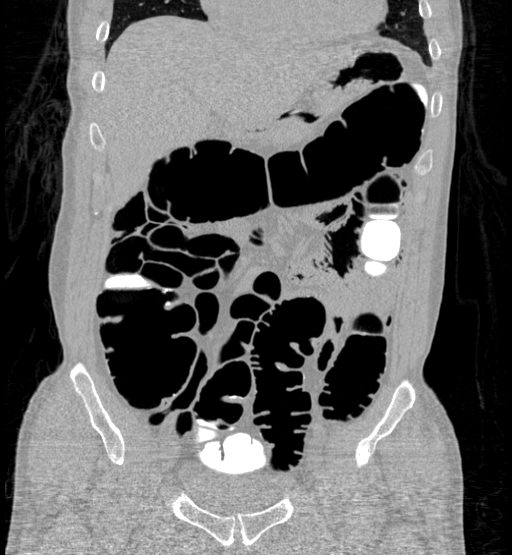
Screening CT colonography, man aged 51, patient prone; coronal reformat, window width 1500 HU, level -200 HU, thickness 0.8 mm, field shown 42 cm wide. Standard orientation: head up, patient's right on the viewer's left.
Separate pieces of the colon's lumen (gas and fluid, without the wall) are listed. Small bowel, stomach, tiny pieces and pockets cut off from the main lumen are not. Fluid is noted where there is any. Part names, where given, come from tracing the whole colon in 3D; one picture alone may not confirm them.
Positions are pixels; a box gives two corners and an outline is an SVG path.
10 separate pieces of colon lumen.
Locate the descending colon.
On the patient's left, x1=361 y1=177 x2=400 y2=276, 3.1 cm wide, fluid fills about 75%, tagged bright, near 1090 HU, fluid at x1=361 y1=201 x2=400 y2=276.
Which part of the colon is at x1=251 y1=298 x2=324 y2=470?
Sigmoid colon, 3.4 cm wide.
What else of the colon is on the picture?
Cecum, on the patient's right, x1=97 y1=289 x2=195 y2=408, 5.6 cm wide, gas, with bright residue at its wall.
Upper cecum or lowest ascending colon, on the patient's right, x1=105 y1=274 x2=150 y2=288, 1.1 cm wide, fluid-filled, almost no gas, contrast-tagged, about 960 HU.
Transverse colon running into the right colic (hepatic) flexure, on the patient's right, x1=148 y1=140 x2=268 y2=222, 5.7 cm wide.
Sigmoid colon, near the midline, outline M232 361H243L247 365L250 374L249 389L244 396L224 394L219 399L224 403L240 405L241 414L233 422H228L222 417L213 418L220 425L226 426L221 428L199 423L197 421L202 417L194 408L200 401L203 387L216 371Z, 2.6 cm wide, about 5% fluid, tagged (750 HU), fluid at x1=197 y1=419 x2=220 y2=426.
Sigmoid colon, on the patient's right, x1=198 y1=429 x2=215 y2=441, 0.9 cm wide, fluid-filled, almost no gas, contrast-tagged, about 770 HU.
Sigmoid colon, near the midline, x1=199 y1=433 x2=265 y2=473, 2.9 cm wide, fluid-filled, almost no gas, tagged (900 HU).
Transverse colon, on the patient's left, outline M398 83L412 88L424 111L419 145L408 162L387 165L388 157L383 155L382 170L343 194L297 205L275 203L268 167L273 155L297 151L307 175L303 154L306 145L323 137L333 122H340L346 129L342 114L349 106L384 85L394 92Z, 5.3 cm wide, gas, with bright residue at its wall.
Junction of the sigmoid and descending colon, on the patient's left, outline M365 314H372L379 320L382 334L378 336L385 340L383 370L375 380L378 387L366 395L370 399L366 406L361 403L357 406L363 409L358 415L349 413L345 419L327 418L323 415L324 410L333 411L334 408L319 403L321 393H331L324 389L329 385L325 381L326 375L335 365L347 339L359 334L355 324Z, 3.6 cm wide, a trace of fluid.